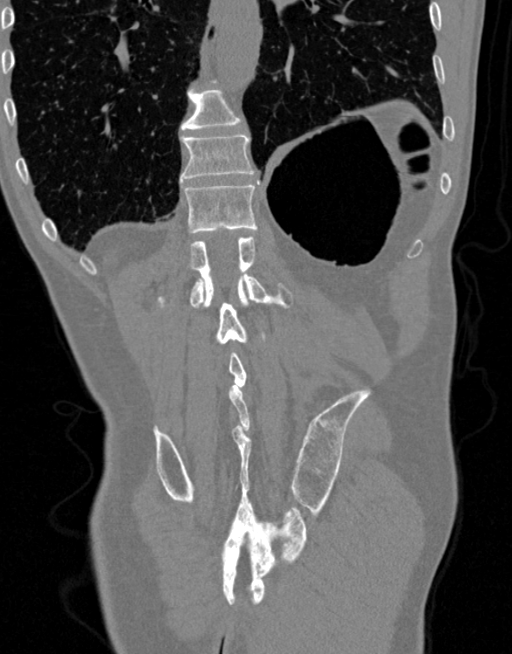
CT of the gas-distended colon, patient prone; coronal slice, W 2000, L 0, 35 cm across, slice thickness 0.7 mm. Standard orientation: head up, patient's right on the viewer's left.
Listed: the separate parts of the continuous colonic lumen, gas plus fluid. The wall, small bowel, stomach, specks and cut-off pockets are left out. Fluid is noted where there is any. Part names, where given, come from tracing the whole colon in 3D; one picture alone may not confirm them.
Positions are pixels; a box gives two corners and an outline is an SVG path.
The open lumen of the colon shows in 2 places.
Descending colon, on the patient's left, at x1=400 y1=123 x2=428 y2=151: 1.7 cm wide. Descending colon, on the patient's left, at x1=409 y1=154 x2=428 y2=171: 1.1 cm wide.